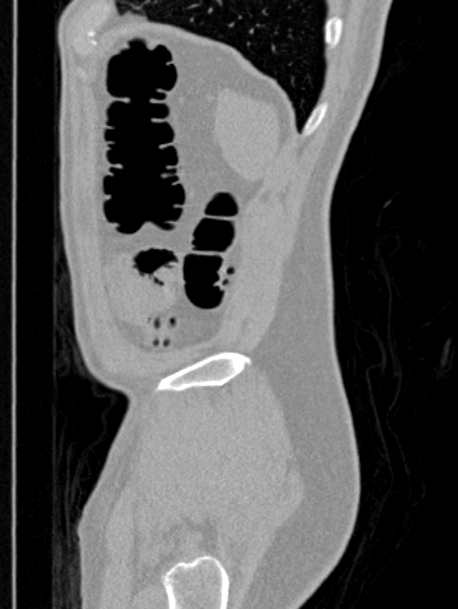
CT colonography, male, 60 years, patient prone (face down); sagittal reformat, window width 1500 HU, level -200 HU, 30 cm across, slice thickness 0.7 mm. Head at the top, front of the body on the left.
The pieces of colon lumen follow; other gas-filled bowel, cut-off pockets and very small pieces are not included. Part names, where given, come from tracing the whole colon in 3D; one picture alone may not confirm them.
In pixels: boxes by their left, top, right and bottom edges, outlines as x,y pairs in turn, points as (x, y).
The plane lies 13 cm left of the midline. 4 separate pieces of colon lumen.
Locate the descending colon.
(l=184, t=255, r=222, b=307), 2.1 cm wide, gas-filled, no fluid; (l=193, t=219, r=232, b=250), 2.1 cm wide, no fluid; (l=205, t=193, r=236, b=215), 1.4 cm wide, no fluid.
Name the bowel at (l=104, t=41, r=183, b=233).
Left colic (splenic) flexure running into the transverse colon, 3.5 cm wide, filled with gas.